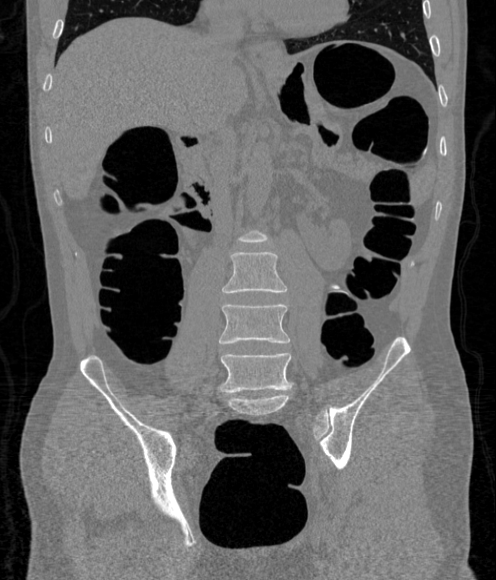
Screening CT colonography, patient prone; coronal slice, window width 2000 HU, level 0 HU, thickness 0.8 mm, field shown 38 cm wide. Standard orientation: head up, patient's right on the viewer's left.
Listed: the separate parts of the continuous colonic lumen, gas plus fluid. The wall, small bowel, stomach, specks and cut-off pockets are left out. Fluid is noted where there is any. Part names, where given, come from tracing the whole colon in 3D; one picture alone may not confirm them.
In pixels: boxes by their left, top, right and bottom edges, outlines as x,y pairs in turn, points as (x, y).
Colon lumen: 12 pieces.
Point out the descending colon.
Descending colon near the sigmoid colon, on the patient's left, (l=321, t=313, r=373, b=366), 2.9 cm wide; on the patient's left, (l=326, t=293, r=356, b=314), 1.5 cm wide; on the patient's left, (l=347, t=257, r=399, b=298), 2.4 cm wide; on the patient's left, (l=352, t=97, r=427, b=162), 4.2 cm wide; on the patient's left, (l=364, t=216, r=415, b=260), 2.6 cm wide; on the patient's left, (l=370, t=169, r=408, b=201), 2.4 cm wide; on the patient's left, (l=375, t=205, r=413, b=216), 0.8 cm wide.
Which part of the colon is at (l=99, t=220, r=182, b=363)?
Ascending colon, 4.8 cm wide.
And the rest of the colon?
Transverse colon near the right colic (hepatic) flexure, on the patient's right, (l=102, t=195, r=118, b=212), 1.0 cm wide.
Transverse colon running into the right colic (hepatic) flexure, on the patient's right, (l=103, t=127, r=177, b=207), 4.8 cm wide.
Rectum near the sigmoid colon, across the midline, (l=200, t=420, r=306, b=547), 6.6 cm wide.
Splenic flexure, on the patient's left, (l=314, t=43, r=394, b=107), 4.7 cm wide.